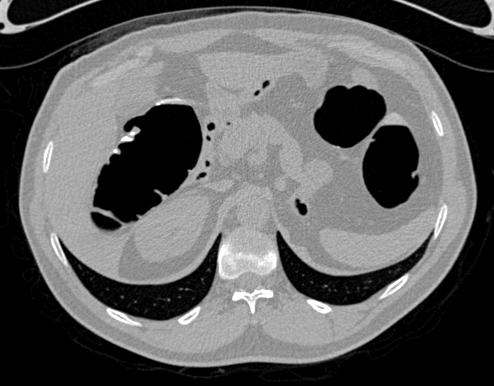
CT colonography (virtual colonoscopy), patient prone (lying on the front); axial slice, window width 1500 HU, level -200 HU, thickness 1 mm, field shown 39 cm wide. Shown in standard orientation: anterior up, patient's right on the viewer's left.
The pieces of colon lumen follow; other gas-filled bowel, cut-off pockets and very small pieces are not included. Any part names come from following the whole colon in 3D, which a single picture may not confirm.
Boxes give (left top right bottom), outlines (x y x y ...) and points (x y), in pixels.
The slice lies about 17 cm above the iliac crests. The open lumen of the colon shows in 4 places.
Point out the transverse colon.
Transverse colon running into the right colic (hepatic) flexure, on the patient's right, outline (161 105 191 107 199 125 200 150 177 188 168 194 154 188 160 201 142 214 136 213 137 219 123 221 110 209 94 205 98 178 104 165 110 164 111 156 121 154 119 145 132 142 141 131 137 125 125 130 126 123), 4.9 cm wide, gas, with bright residue at its wall; on the patient's left, (314 86 385 147), 4.2 cm wide, gas-filled, no fluid.
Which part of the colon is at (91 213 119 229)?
Right colic (hepatic) flexure, 0.9 cm wide, gas-filled, no fluid.
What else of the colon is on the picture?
Descending colon, on the patient's left, (363 115 418 207), 3.8 cm wide, a little fluid, about 150 HU, up to 9 mm deep, fluid at (386 115 401 125).
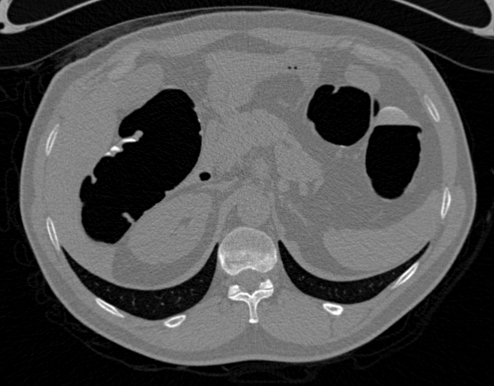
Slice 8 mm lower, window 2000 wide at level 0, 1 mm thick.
The open lumen of the colon shows in 3 places.
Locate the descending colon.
On the patient's left, (366 101 420 198), 4.0 cm wide, fluid fills about 15%, about 140 HU, up to 16 mm deep, fluid at (375 106 416 125).
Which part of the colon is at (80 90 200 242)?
Transverse colon running into the right colic (hepatic) flexure, 4.8 cm wide, gas, with bright residue at its wall.
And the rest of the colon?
Transverse colon, on the patient's left, (307 85 369 145), 4.1 cm wide, filled with gas.
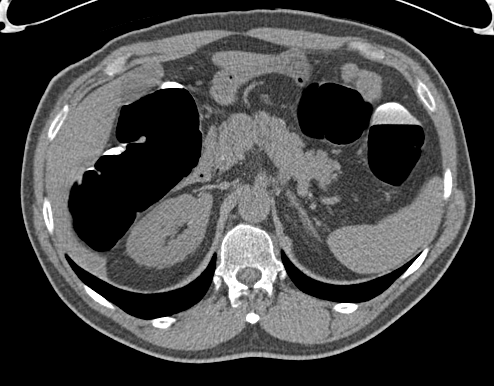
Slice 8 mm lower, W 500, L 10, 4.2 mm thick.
3 separate pieces of colon lumen.
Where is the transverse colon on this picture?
Transverse colon running into the right colic (hepatic) flexure, on the patient's right, outline (166 82 179 84 194 103 200 133 197 161 159 198 135 210 132 221 110 247 94 248 76 229 70 206 73 189 83 185 88 171 97 177 102 175 96 164 107 150 118 147 121 155 128 145 147 142 145 134 125 141 118 138 122 108 162 90 161 85), 4.7 cm wide, under 5% fluid, tagged (830 HU), up to 6 mm deep, fluid at (161 82 181 89) and (104 147 121 155); on the patient's left, (299 84 362 143), 3.8 cm wide, no fluid.
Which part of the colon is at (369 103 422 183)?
Descending colon, 3.6 cm wide, fluid fills about 25%, about 150 HU, up to 18 mm deep, fluid at (371 103 419 125).